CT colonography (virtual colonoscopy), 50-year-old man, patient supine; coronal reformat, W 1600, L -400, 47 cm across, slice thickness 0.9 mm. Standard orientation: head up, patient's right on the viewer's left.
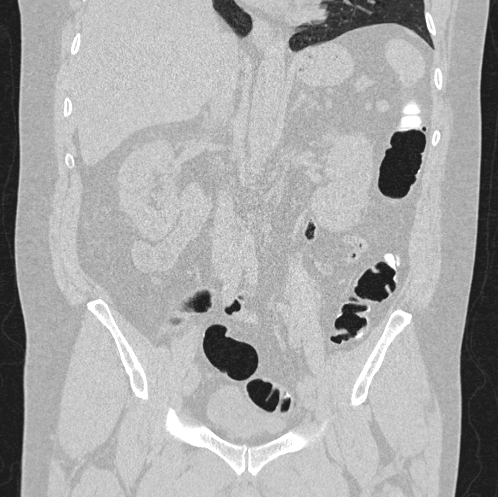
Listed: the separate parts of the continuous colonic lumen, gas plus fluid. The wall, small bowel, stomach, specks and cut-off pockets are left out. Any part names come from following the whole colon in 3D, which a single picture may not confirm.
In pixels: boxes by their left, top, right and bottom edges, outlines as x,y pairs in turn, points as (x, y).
The open lumen of the colon shows in 7 places.
1. Loop of colon, near the midline: outline (212,325,224,327,226,337,246,343,254,349,257,363,249,376,235,379,229,376,226,370,220,370,212,364,203,346,206,330); 3.2 cm wide; filled with gas.
2. Loop of colon, near the midline: outline (257,379,261,380,264,383,271,384,270,391,264,399,265,401,269,399,275,390,277,390,278,392,278,400,272,411,268,411,261,406,257,405,249,395,247,385,248,383); 1.8 cm wide; gas-filled, no fluid.
3. Loop of colon, on the patient's left: (l=281, t=399, r=289, b=411); 0.6 cm wide; gas only.
4. Loop of colon, on the patient's left: (l=331, t=335, r=348, b=342); 0.6 cm wide; filled with gas.
5. Loop of colon, on the patient's left: outline (347,304,365,307,364,310,359,310,353,313,359,318,365,319,365,324,362,324,355,331,354,335,350,335,349,331,344,327,337,328,335,326,336,319,338,319,343,314,342,308,344,305); 1.6 cm wide; gas-filled; some tagged residue lies along the wall.
6. Loop of colon, on the patient's left: outline (381,262,393,270,394,274,392,280,394,288,392,290,390,285,386,283,383,288,387,293,387,296,381,300,373,300,365,296,363,298,361,297,355,291,359,279,368,270,373,273,379,273,380,270,376,266); 2.4 cm wide; gas-filled; some tagged residue lies along the wall.
7. Loop of colon, on the patient's left: outline (408,105,418,108,419,112,415,114,420,123,418,127,407,130,421,132,425,142,419,153,420,163,413,175,414,181,405,195,394,197,385,195,379,188,380,167,386,150,392,147,391,139,401,125,402,118,411,114,403,112); 3.3 cm wide; fluid fills about 15%, tagged (670 HU), fluid at (l=396, t=105, r=420, b=131).